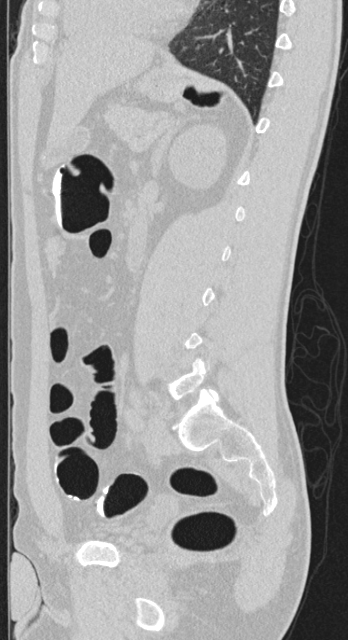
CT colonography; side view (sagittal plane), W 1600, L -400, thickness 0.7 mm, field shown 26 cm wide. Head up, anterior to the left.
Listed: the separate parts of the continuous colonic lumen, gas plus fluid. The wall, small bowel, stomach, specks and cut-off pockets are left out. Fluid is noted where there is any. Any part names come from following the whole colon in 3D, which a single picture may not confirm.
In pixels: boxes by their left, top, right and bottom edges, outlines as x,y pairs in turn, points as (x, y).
Patient prone (face down): fluid settles along the front wall.
The plane lies 3 cm left of the midline. 5 separate pieces of colon lumen.
| Part | Place | Width | Content |
| --- | --- | --- | --- |
| transverse colon | (l=53, t=155, r=112, b=232) | 3.5 cm | fluid fills about 10%, tagged bright, near 880 HU, up to 7 mm deep, fluid at (l=53, t=169, r=62, b=225) |
| sigmoid colon | (l=54, t=447, r=97, b=498) | 2.9 cm | almost all gas |
| sigmoid colon | (l=97, t=474, r=147, b=516) | 2.4 cm | about 15% fluid, tagged (920 HU), fluid at (l=97, t=486, r=110, b=516) |
| upper rectum or lowest sigmoid colon | (l=171, t=469, r=216, b=496) | 1.8 cm | gas |
| rectum | (l=172, t=513, r=234, b=550) | 2.8 cm | gas |